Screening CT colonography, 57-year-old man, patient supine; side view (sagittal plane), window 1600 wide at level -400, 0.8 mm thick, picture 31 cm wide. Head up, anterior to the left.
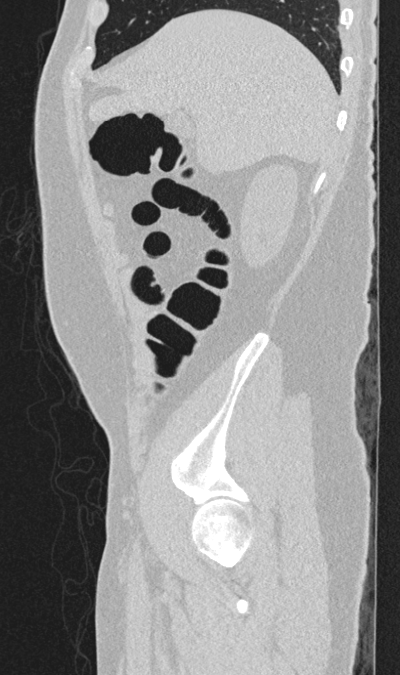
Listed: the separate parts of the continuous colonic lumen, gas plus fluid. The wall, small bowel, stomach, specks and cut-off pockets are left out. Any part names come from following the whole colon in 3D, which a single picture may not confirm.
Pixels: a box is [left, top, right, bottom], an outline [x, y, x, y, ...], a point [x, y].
The plane lies 10 cm right of the midline. The open lumen of the colon shows in 5 places.
| Part | Place | Width | Content |
| --- | --- | --- | --- |
| loop of colon | [89, 114, 180, 174] | 4.4 cm | gas-filled, no fluid |
| loop of colon | outline [159, 314, 165, 315, 188, 332, 195, 341, 191, 351, 181, 355, 173, 375, 170, 376, 163, 376, 158, 373, 157, 356, 147, 343, 148, 339, 162, 345, 165, 344, 148, 332, 148, 323] | 2.1 cm | gas-filled, no fluid |
| loop of colon | [167, 283, 219, 329] | 2.9 cm | gas only |
| loop of colon | [198, 267, 226, 288] | 1.4 cm | gas only |
| loop of colon | [206, 250, 226, 264] | 0.9 cm | filled with gas |